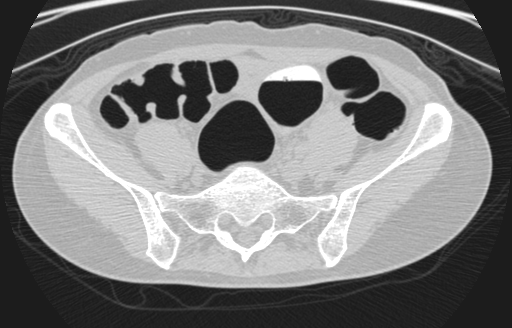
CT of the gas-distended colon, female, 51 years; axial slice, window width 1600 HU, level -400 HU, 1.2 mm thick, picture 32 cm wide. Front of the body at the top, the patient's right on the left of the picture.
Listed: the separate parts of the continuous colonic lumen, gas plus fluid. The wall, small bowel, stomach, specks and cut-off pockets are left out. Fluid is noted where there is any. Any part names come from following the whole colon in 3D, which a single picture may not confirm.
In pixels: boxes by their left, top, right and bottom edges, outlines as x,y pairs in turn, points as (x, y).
Position: prone, as the fluid layers on the front side.
Height: about 4 cm below the iliac crests. 7 separate pieces of colon lumen.
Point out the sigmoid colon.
Near the midline, (l=259, t=65, r=321, b=125), 3.4 cm wide, about 25% fluid, tagged (440 HU), up to 11 mm deep, fluid at (l=263, t=65, r=320, b=82); on the patient's left, (l=327, t=56, r=378, b=97), 2.0 cm wide.
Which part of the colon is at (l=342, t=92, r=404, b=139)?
Junction of the sigmoid and descending colon, 2.4 cm wide.
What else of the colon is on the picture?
Ascending colon near the cecum, on the patient's right, outline (107,96,119,106,127,118,125,124,120,127,111,125,102,115,101,105,103,100), 1.2 cm wide.
Cecum near the ascending colon, on the patient's right, outline (198,61,205,64,210,92,205,96,209,107,197,121,184,115,185,93,176,98,176,117,158,116,157,104,148,101,144,110,150,117,140,121,125,99,112,92,113,87,128,80,138,87,142,86,146,72,163,64,171,65,170,78,184,87,186,82,179,66), 1.8 cm wide.
Rectosigmoid region, near the midline, (l=199, t=101, r=273, b=170), 3.5 cm wide.
Cecum, near the midline, (l=210, t=61, r=237, b=92), 1.5 cm wide.